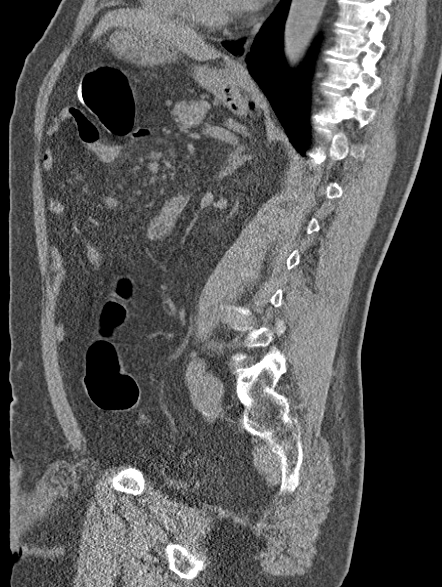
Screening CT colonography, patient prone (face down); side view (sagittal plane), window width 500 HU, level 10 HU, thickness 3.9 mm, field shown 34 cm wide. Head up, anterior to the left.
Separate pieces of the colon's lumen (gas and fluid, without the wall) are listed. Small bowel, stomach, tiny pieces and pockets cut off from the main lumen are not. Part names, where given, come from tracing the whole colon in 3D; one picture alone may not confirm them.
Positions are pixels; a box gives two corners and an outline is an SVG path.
The plane lies 3 cm left of the midline. Colon lumen: 3 pieces.
| Part | Place | Width | Content |
| --- | --- | --- | --- |
| transverse colon | x1=78 y1=70 x2=133 y2=133 | 3.3 cm | fluid fills about 5%, contrast-tagged, about 640 HU, up to 6 mm deep, fluid at x1=78 y1=84 x2=85 y2=101 |
| sigmoid colon | outline M101 341L112 347L117 366L116 373L130 378L137 389L135 400L127 407H102L93 400L89 392L85 380L88 374V352L94 344Z | 2.8 cm | filled with gas |
| sigmoid colon | x1=102 y1=303 x2=123 y2=325 | 1.5 cm | no fluid |